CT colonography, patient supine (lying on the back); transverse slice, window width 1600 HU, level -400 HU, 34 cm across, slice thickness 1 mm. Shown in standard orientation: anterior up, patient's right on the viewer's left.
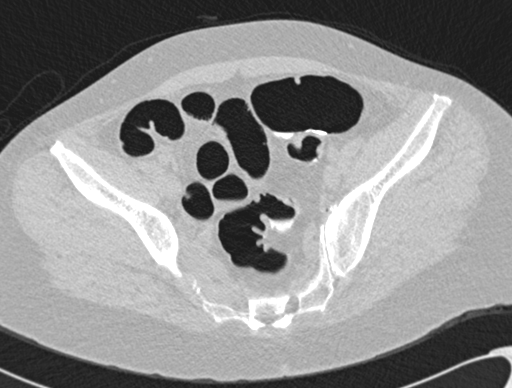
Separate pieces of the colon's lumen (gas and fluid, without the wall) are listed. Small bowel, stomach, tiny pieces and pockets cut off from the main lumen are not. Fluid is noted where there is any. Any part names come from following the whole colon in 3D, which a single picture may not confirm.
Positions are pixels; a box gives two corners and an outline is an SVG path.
Height: about 8 cm below the iliac crests. Colon lumen: 3 pieces.
| Part | Side | Place | Width | Content |
| --- | --- | --- | --- | --- |
| sigmoid colon near the rectum | near the midline | outline M267 194L293 210V214L286 217H271L261 212L258 218L264 228L253 224L250 226L261 237L255 241L257 247L261 245L264 253L272 250L284 256L283 264L275 270H260L249 264L235 263L219 236V224L226 214L246 208L253 201L257 204L261 195L265 197Z | 2.2 cm | gas |
| transverse colon | on the patient's left | x1=251 y1=76 x2=362 y2=137 | 3.5 cm | a little fluid, contrast-tagged, about 550 HU, up to 5 mm deep, fluid at x1=273 y1=130 x2=295 y2=137 |
| sigmoid colon | on the patient's left | outline M306 137H313L319 141L314 150L315 156L305 160L292 156L289 153L288 146L291 145L299 152L302 148V142Z | 0.9 cm | gas |
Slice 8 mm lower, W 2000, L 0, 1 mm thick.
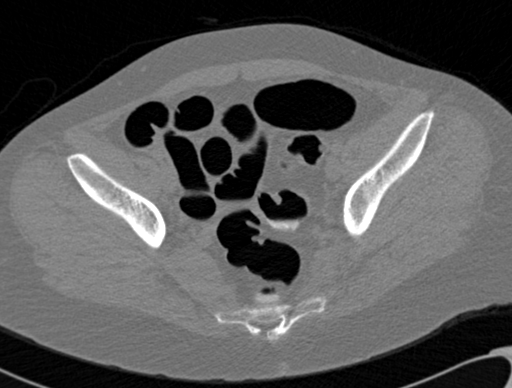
The open lumen of the colon shows in 4 places.
| Part | Side | Place | Width | Content |
| --- | --- | --- | --- | --- |
| sigmoid colon near the rectum | near the midline | outline M243 211H249L259 222L244 220L248 227L258 231L250 237L252 242L263 246L269 240L287 245L297 254L298 268L288 283L278 277L264 278L246 264L237 265L229 261V249L220 241L217 230L224 218Z | 2.4 cm | gas |
| transverse colon | on the patient's left | x1=254 y1=80 x2=354 y2=129 | 3.3 cm | gas |
| sigmoid colon | near the midline | x1=258 y1=191 x2=305 y2=228 | 1.8 cm | about 25% fluid, tagged (380 HU), up to 9 mm deep, fluid at x1=267 y1=216 x2=302 y2=228 |
| sigmoid colon | on the patient's left | outline M303 136H314L319 142L317 145V150L320 154L313 163L306 161L303 154L300 151L294 152L289 150L288 148L293 143L295 138Z | 1.3 cm | gas |
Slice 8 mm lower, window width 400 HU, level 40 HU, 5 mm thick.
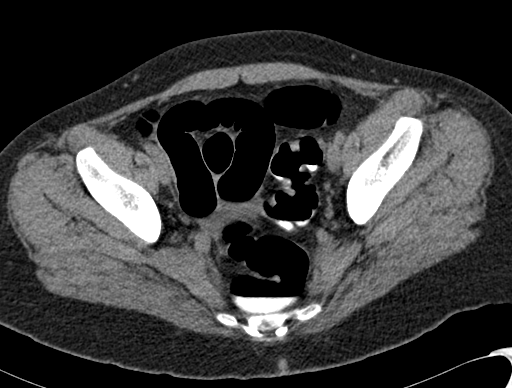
The open lumen of the colon shows in 3 places.
| Part | Side | Place | Width | Content |
| --- | --- | --- | --- | --- |
| rectosigmoid region | near the midline | outline M248 238L253 243L262 239H280L293 244L306 258L301 286L293 293L295 299L277 310L273 320L254 322L253 315L242 309L235 299L237 286L247 280L277 286L282 284L277 271L262 272L245 256L230 251L238 239Z | 2.4 cm | 30% of it is fluid, tagged bright, near 340 HU, up to 20 mm deep, fluid at x1=235 y1=293 x2=296 y2=322 |
| transverse colon | near the midline | x1=267 y1=88 x2=328 y2=126 | 2.6 cm | gas |
| sigmoid colon | near the midline | outline M306 138L319 149L320 160L301 162L296 171L306 176L300 185L312 188L315 204L309 207L308 220L303 225L287 229L278 225L273 219L274 209L278 205L276 197L281 193L293 199L298 193L296 187L298 183L290 175L275 173L272 162L280 153L283 144L287 145L293 155L299 156L302 151L301 145Z | 1.9 cm | 15% of it is fluid, contrast-tagged, about 200 HU, up to 9 mm deep, fluid at x1=273 y1=216 x2=308 y2=229 |